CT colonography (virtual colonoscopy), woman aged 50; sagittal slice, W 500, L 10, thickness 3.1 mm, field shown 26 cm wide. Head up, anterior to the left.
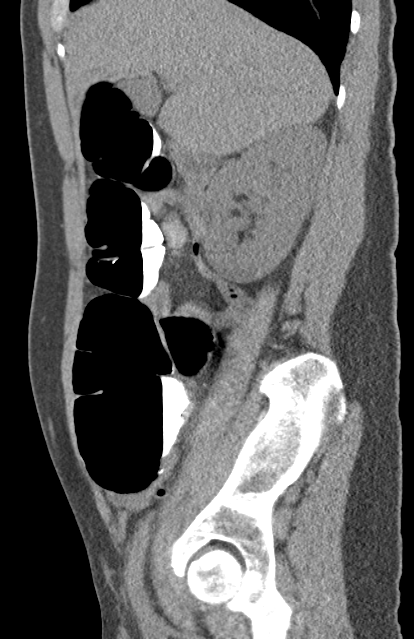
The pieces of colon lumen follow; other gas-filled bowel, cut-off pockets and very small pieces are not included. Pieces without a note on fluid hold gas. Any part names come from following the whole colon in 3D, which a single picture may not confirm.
Positions are pixels; a box gives two corners and an outline is an SVG path.
Patient supine (face up): fluid settles along the back wall.
The plane lies 6 cm right of the midline. The open lumen of the colon shows in 6 places.
Cecum at x1=74 y1=295 x2=186 y2=491: 5.5 cm wide, about 10% fluid, contrast-tagged, about 1750 HU, up to 18 mm deep, fluid at x1=158 y1=378 x2=186 y2=456. Right colic (hepatic) flexure running into the ascending colon at outline M100 84L108 86L96 92V96L116 89L129 103L124 113L135 112L133 119L145 121L158 136L159 152L144 159L132 180L100 174L95 165L105 158L84 155L83 111L92 89Z: 3.2 cm wide, fluid fills about 5%, tagged bright, near 630 HU, up to 8 mm deep, fluid at x1=149 y1=129 x2=160 y2=156. Transverse colon at x1=86 y1=190 x2=164 y2=297: 3.4 cm wide, about 25% fluid, contrast-tagged, about 1230 HU, up to 17 mm deep, fluid at x1=138 y1=203 x2=164 y2=297. Transverse colon at x1=92 y1=181 x2=120 y2=192: 0.6 cm wide. Ascending colon at x1=138 y1=158 x2=169 y2=188: 1.4 cm wide. Ascending colon at outline M168 319L198 321L204 325L211 337L206 341L210 343L209 346L203 347V360L190 373L179 368L171 351L166 330L161 323V320Z: 2.4 cm wide.